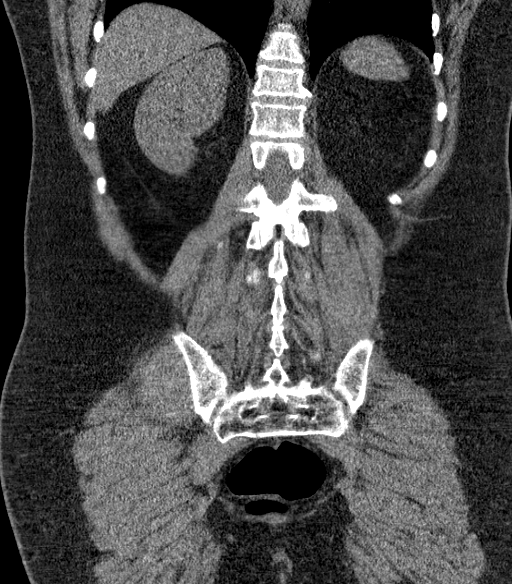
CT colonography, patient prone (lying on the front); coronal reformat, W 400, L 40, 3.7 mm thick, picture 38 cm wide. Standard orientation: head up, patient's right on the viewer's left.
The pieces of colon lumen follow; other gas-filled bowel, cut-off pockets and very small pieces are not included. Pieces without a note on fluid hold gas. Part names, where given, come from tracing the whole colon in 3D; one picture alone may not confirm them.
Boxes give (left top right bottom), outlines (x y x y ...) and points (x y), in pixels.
2 separate pieces of colon lumen.
Rectum near the sigmoid colon, near the midline, at (229 443 323 498): 3.5 cm wide. Rectum, near the midline, at (252 503 275 511): 0.6 cm wide.